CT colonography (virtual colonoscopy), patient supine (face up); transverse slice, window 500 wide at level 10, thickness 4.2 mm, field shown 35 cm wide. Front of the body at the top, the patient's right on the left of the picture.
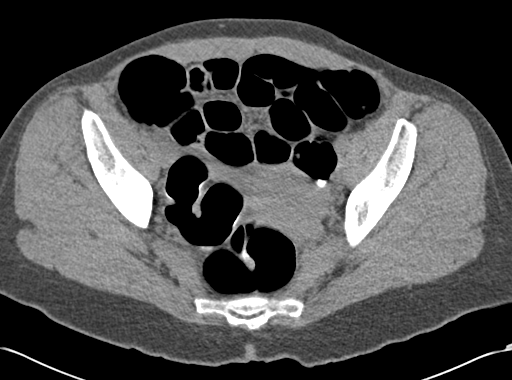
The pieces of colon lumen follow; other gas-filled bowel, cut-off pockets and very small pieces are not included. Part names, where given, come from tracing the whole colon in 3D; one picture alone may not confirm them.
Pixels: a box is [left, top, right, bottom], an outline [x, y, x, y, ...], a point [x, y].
Height: about 10 cm below the iliac crests. Colon lumen: 6 pieces.
| Part | Side | Place | Width | Content |
| --- | --- | --- | --- | --- |
| cecum | on the patient's right | [120, 56, 190, 124] | 3.9 cm | filled with gas |
| sigmoid colon | on the patient's right | outline [186, 158, 197, 161, 205, 171, 205, 177, 197, 184, 196, 196, 189, 206, 190, 214, 196, 220, 202, 217, 203, 200, 213, 187, 229, 188, 240, 198, 240, 207, 229, 233, 219, 242, 193, 242, 167, 216, 168, 207, 181, 204, 167, 190, 170, 171, 179, 160] | 2.5 cm | gas-filled; some tagged residue lies along the wall |
| sigmoid colon near the rectum | near the midline | outline [264, 230, 284, 237, 292, 245, 293, 268, 289, 277, 272, 288, 260, 288, 256, 282, 251, 289, 253, 295, 247, 294, 250, 289, 223, 290, 214, 285, 206, 275, 205, 266, 216, 254, 227, 253, 250, 275, 255, 273, 256, 260, 248, 251, 248, 246, 254, 233] | 2.7 cm | gas, with bright residue at its wall |
| sigmoid colon | near the midline | [233, 228, 242, 248] | 0.7 cm | gas-filled; some tagged residue lies along the wall |
| sigmoid colon | on the patient's left | [297, 143, 335, 177] | 2.1 cm | gas only |
| sigmoid colon | on the patient's left | [323, 71, 377, 116] | 2.0 cm | no fluid |